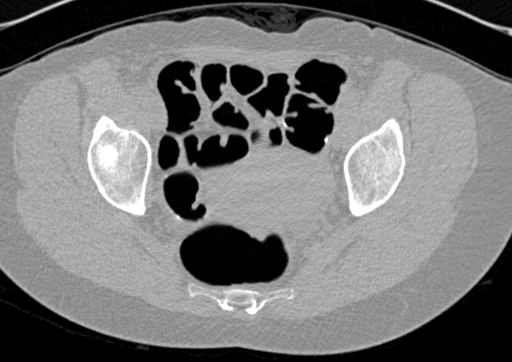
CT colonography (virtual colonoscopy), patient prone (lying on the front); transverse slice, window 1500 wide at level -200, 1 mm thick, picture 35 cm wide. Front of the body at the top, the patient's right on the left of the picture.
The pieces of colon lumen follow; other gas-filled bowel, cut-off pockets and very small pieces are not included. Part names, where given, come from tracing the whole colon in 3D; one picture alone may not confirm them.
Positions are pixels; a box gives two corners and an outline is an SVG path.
The slice lies about 12 cm below the iliac crests. 4 separate pieces of colon lumen.
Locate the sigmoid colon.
On the patient's right, outline M180 174L190 175L197 183L194 200L190 204V208L194 211L202 205L205 210L200 217L192 219L181 216L170 206L166 199L164 190L165 181L172 175Z, 2.1 cm wide, no fluid; sigmoid colon near the rectum, near the midline, x1=180 y1=226 x2=287 y2=284, 4.1 cm wide, gas only; on the patient's left, outline M296 94L315 101L308 102L307 107L323 108L325 114L332 116L330 132L323 137V145L313 152L294 145L286 135V131L293 133L295 130L292 125L287 124L285 119L295 118L298 115L296 110H287L292 96Z, 2.3 cm wide, gas-filled; some tagged residue lies along the wall; on the patient's left, outline M312 60L335 65L345 75L344 80L338 86V93L332 103L326 102L314 91L308 92L296 87V85L301 84L295 75L297 71Z, 2.2 cm wide, gas only.